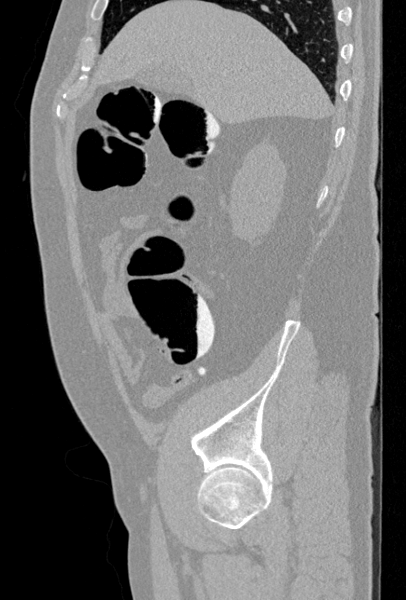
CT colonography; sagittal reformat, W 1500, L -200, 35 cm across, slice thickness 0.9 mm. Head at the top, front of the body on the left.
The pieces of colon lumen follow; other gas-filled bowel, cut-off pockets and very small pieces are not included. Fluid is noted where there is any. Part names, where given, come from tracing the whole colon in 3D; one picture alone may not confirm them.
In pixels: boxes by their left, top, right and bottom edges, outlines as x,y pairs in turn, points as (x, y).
The fluid lies against the posterior wall of the bowel, so the patient is supine.
The plane lies 10 cm right of the midline. 7 separate pieces of colon lumen.
Transverse colon running into the right colic (hepatic) flexure at (l=77, t=129, r=144, b=190): 3.3 cm wide. Right colic (hepatic) flexure at outline (131,87,136,89,147,103,148,99,141,89,150,92,154,97,153,108,149,109,152,110,151,119,154,124,148,131,149,136,145,138,133,130,127,134,139,140,140,143,128,139,119,129,97,115,97,109,105,95,109,93,117,95,120,89): 3.4 cm wide, gas, with bright residue at its wall. Upper cecum or lowest ascending colon at (l=127, t=237, r=183, b=275): 2.8 cm wide. Cecum at outline (148,279,178,280,195,297,202,298,213,324,212,342,203,354,178,363,172,352,182,353,185,349,169,347,168,337,152,331,136,307,128,286,131,280): 4.7 cm wide, about 20% fluid, tagged (450 HU), up to 16 mm deep, fluid at (l=195, t=296, r=213, b=355). Ascending colon at (l=159, t=101, r=219, b=156): 4.1 cm wide, about 15% fluid, contrast-tagged, about 380 HU, up to 14 mm deep, fluid at (l=204, t=112, r=219, b=151). Ascending colon at (l=169, t=197, r=192, b=219): 1.8 cm wide. Ascending colon at (l=188, t=157, r=202, b=166): 0.8 cm wide.